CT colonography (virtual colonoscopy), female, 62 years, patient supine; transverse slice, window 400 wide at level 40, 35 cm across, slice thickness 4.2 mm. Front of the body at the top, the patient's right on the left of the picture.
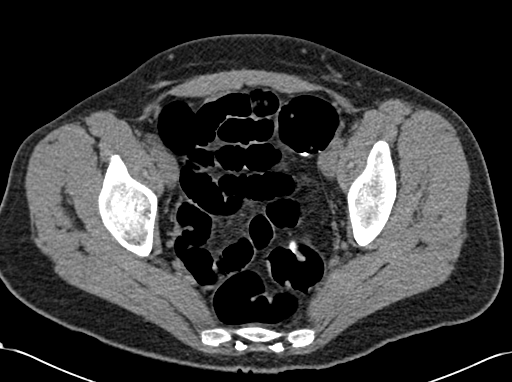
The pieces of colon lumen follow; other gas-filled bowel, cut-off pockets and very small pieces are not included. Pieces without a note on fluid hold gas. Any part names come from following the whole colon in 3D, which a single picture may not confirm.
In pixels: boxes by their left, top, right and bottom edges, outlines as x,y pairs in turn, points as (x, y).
The slice lies about 11 cm below the iliac crests. 4 separate pieces of colon lumen.
1. Cecum, on the patient's right: (l=160, t=104, r=192, b=151); 2.1 cm wide.
2. Sigmoid colon near the rectum, near the midline: outline (243,274,252,275,261,286,260,290,247,297,251,304,264,298,265,303,273,307,278,299,284,298,293,304,291,309,274,321,223,320,215,306,216,293,229,280); 2.3 cm wide.
3. Sigmoid colon, near the midline: outline (278,249,283,249,286,252,290,251,295,262,298,264,305,264,308,260,307,253,312,254,321,264,319,278,303,290,294,287,291,278,276,279,273,275,270,255); 1.7 cm wide.
4. Sigmoid colon, on the patient's left: (l=280, t=97, r=336, b=151); 2.7 cm wide.